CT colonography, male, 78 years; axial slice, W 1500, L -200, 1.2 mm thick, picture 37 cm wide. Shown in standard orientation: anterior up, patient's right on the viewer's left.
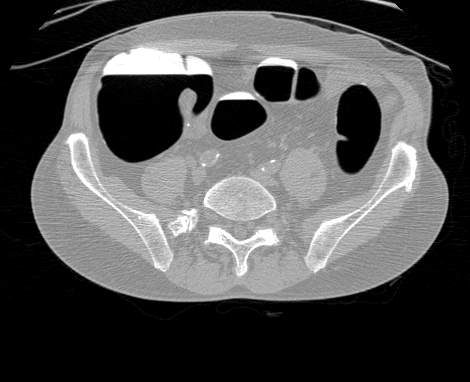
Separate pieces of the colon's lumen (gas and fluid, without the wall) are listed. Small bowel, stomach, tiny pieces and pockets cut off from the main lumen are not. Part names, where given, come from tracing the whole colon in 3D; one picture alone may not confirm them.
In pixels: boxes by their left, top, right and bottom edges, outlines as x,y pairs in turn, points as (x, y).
Patient prone: fluid settles along the anterior wall.
Height: about 3 cm below the top of the iliac crests. Colon lumen: 5 pieces.
1. Loop of colon, on the patient's right: (l=98, t=48, r=212, b=161); 6.2 cm wide; about 25% fluid, tagged (740 HU), up to 23 mm deep, fluid at (l=102, t=48, r=211, b=76).
2. Loop of colon, near the midline: (l=211, t=92, r=265, b=139); 3.3 cm wide; 10% of it is fluid, contrast-tagged, about 720 HU, up to 7 mm deep, fluid at (l=220, t=92, r=254, b=100).
3. Loop of colon, on the patient's left: (l=254, t=57, r=295, b=100); 2.9 cm wide; 20% of it is fluid, tagged bright, near 610 HU, up to 10 mm deep, fluid at (l=258, t=57, r=295, b=69).
4. Loop of colon, on the patient's left: (l=296, t=68, r=318, b=99); 1.6 cm wide; gas only.
5. Loop of colon, on the patient's left: (l=337, t=85, r=380, b=172); 3.3 cm wide; gas-filled, no fluid.